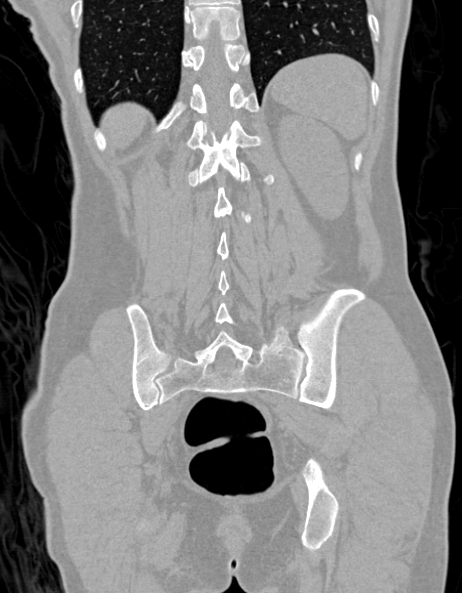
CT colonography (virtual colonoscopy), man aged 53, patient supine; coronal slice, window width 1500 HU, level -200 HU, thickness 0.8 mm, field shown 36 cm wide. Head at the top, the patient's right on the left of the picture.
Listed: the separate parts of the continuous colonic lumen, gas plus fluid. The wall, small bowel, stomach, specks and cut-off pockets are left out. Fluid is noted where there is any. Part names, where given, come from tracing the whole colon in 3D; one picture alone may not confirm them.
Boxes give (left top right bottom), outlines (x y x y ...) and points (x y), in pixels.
One piece of colon lumen.
1. Rectum, near the midline: (185 397 273 495); 4.3 cm wide.